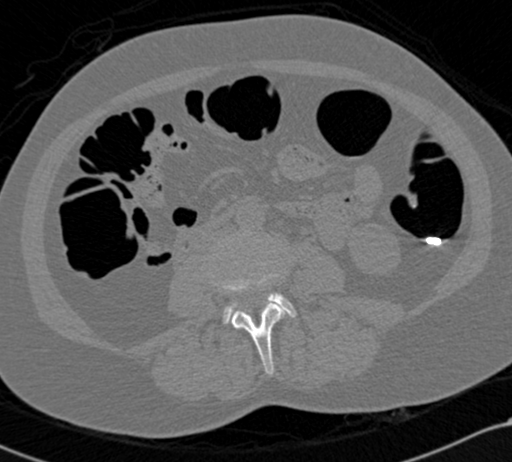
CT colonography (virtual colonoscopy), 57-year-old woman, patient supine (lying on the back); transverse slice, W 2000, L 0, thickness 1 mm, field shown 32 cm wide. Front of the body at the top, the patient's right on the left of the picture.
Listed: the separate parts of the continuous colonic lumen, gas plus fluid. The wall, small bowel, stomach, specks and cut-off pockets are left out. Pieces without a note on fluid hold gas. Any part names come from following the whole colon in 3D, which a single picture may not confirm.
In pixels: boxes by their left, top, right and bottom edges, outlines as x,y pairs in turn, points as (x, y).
The slice lies about 3 cm above the iliac crests. Colon lumen: 6 pieces.
1. Ascending colon, on the patient's right: (l=60, t=189, r=137, b=278); 3.9 cm wide.
2. Upper cecum or lowest ascending colon, on the patient's right: (l=65, t=178, r=101, b=195); 0.6 cm wide.
3. Transverse colon near the right colic (hepatic) flexure, on the patient's right: outline (137,108,148,110,153,117,152,128,144,136,140,147,142,152,148,152,150,158,147,165,139,165,143,171,138,173,131,168,131,180,122,178,112,170,85,171,80,160,97,168,80,151,85,141,89,137,97,140,96,130,108,118,123,113,127,113,139,127,133,112); 2.8 cm wide.
4. Transverse colon, near the midline: (l=207, t=76, r=279, b=139); 3.2 cm wide.
5. Transverse colon, on the patient's left: (l=317, t=90, r=390, b=155); 3.8 cm wide.
6. Descending colon, on the patient's left: outline (421,143,434,143,443,154,423,157,419,163,433,164,449,159,461,180,459,223,438,245,404,228,391,210,397,196,404,197,412,210,419,204,418,194,410,189,410,183,415,178,411,170,414,151); 2.9 cm wide; under 5% fluid, tagged (2710 HU), up to 7 mm deep, fluid at (l=424, t=235, r=442, b=245).